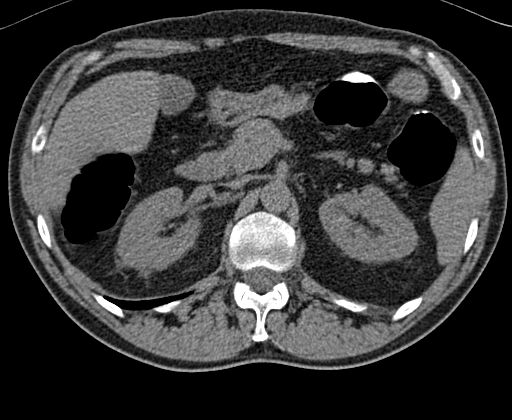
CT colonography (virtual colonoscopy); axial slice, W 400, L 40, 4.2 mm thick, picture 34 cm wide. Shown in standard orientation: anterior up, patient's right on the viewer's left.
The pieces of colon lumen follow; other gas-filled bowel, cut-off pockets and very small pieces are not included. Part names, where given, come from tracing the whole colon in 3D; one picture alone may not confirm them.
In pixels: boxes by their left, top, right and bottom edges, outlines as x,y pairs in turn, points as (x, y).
Position: prone (lying on the front), as the fluid layers on the anterior side.
The slice lies about 12 cm above the top of the iliac crests. Colon lumen: 3 pieces.
1. Hepatic flexure, on the patient's right: outline (121,157,131,167,130,183,122,184,129,191,123,206,115,208,118,213,109,226,83,229,79,233,87,236,72,240,66,234,71,230,64,225,63,215,76,178,93,179,96,175,85,172,86,168); 3.1 cm wide; gas-filled, no fluid.
2. Transverse colon, on the patient's left: (l=315, t=73, r=385, b=125); 3.0 cm wide; 10% of it is fluid, tagged (540 HU), up to 9 mm deep, fluid at (l=341, t=73, r=374, b=86).
3. Descending colon, on the patient's left: outline (426,114,446,129,439,140,443,146,451,142,451,152,443,171,437,177,426,182,414,182,403,171,414,165,415,161,406,157,395,163,389,151,414,117); 2.5 cm wide; gas only.
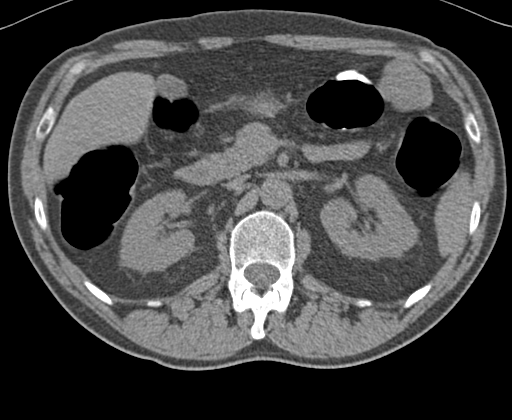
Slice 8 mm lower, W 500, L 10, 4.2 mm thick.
Colon lumen: 4 pieces.
1. Hepatic flexure, on the patient's right: (l=61, t=151, r=136, b=247); 4.0 cm wide; no fluid.
2. Transverse colon, on the patient's right: (l=155, t=101, r=192, b=127); 1.3 cm wide; gas-filled, no fluid.
3. Transverse colon, on the patient's left: (l=308, t=71, r=380, b=126); 3.1 cm wide; 10% of it is fluid, contrast-tagged, about 630 HU, up to 9 mm deep, fluid at (l=335, t=71, r=369, b=84).
4. Descending colon, on the patient's left: (l=397, t=125, r=459, b=186); 3.5 cm wide; gas-filled, no fluid.
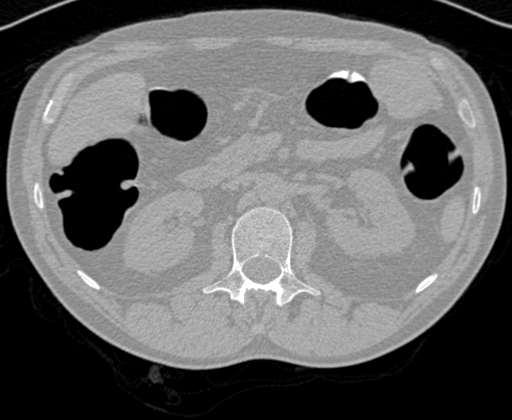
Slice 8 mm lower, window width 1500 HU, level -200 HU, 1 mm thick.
4 separate pieces of colon lumen.
1. Hepatic flexure, on the patient's right: (l=50, t=139, r=137, b=249); 3.7 cm wide; gas-filled, no fluid.
2. Transverse colon, on the patient's right: (l=149, t=90, r=206, b=140); 3.1 cm wide; gas only.
3. Transverse colon, on the patient's left: (l=306, t=71, r=377, b=127); 3.4 cm wide; fluid fills about 10%, contrast-tagged, about 650 HU, up to 9 mm deep, fluid at (l=330, t=71, r=365, b=83).
4. Descending colon, on the patient's left: (l=401, t=125, r=462, b=198); 2.6 cm wide; filled with gas.